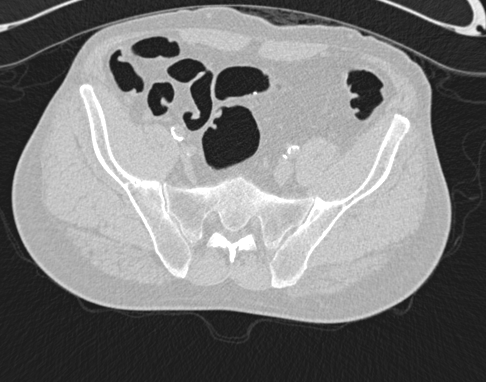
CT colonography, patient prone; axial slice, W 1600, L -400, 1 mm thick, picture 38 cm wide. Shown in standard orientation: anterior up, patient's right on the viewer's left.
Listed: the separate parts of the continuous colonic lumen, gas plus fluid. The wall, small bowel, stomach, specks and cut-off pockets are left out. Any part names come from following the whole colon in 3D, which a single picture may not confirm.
Boxes give (left top right bottom), outlines (x y x y ...) and points (x y), in pixels.
Level: about 7 cm below the top of the iliac crests. Colon lumen: 3 pieces.
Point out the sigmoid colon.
Near the midline, (202 106 259 168), 3.4 cm wide, gas only; near the midline, (215 67 268 99), 2.3 cm wide, gas only; sigmoid colon near the descending colon, on the patient's left, (347 71 382 118), 1.9 cm wide, gas only.
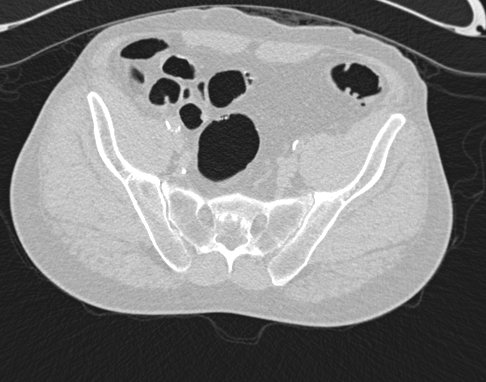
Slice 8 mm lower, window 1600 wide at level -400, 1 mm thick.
Colon lumen: 3 pieces.
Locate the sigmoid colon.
Sigmoid colon near the rectum, near the midline, (198 114 258 179), 4.2 cm wide, filled with gas; near the midline, (209 71 244 106), 2.2 cm wide, filled with gas; on the patient's left, (332 64 379 97), 2.1 cm wide, filled with gas.
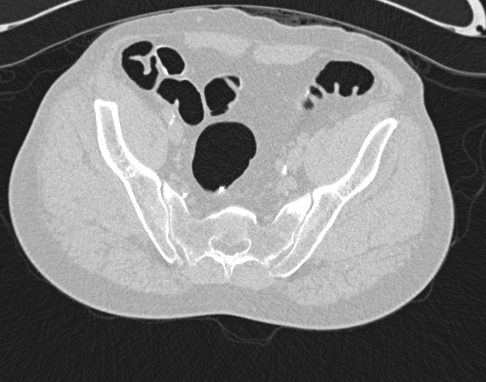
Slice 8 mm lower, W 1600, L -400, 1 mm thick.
The open lumen of the colon shows in 3 places.
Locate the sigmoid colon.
Sigmoid colon near the rectum, near the midline, (192 123 255 190), 4.2 cm wide, gas, with bright residue at its wall; near the midline, (205 79 234 114), 2.0 cm wide, filled with gas; on the patient's left, (316 61 373 95), 1.9 cm wide, gas only.